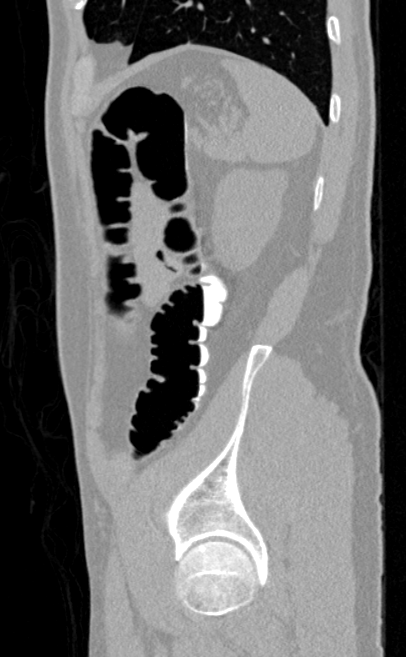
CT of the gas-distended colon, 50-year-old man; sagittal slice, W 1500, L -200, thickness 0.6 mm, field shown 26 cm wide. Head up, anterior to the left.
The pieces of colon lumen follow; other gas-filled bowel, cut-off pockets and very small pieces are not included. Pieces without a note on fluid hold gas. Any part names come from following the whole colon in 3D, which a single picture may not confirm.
In pixels: boxes by their left, top, right and bottom edges, outlines as x,y pairs in turn, points as (x, y).
Patient supine: fluid settles along the posterior wall.
The plane lies 9 cm left of the midline. 6 separate pieces of colon lumen.
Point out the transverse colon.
(l=92, t=130, r=131, b=224), 2.0 cm wide; (l=106, t=229, r=126, b=243), 0.9 cm wide; outline (114,259,118,259,118,263,122,265,133,265,134,274,126,276,123,279,129,285,139,286,139,293,134,298,123,300,121,302,122,308,120,309,113,308,109,303,109,295,113,291,110,285,111,280,109,278,109,271,111,262), 1.2 cm wide.
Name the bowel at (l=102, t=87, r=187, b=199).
Descending colon running into the left colic (splenic) flexure, 3.1 cm wide, a little fluid, near 130 HU, up to 3 mm deep, fluid at (l=183, t=122, r=187, b=168).
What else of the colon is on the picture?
Descending colon near the sigmoid colon, outline (197,285,221,286,226,296,220,302,219,319,206,327,204,339,187,340,189,345,203,343,208,353,203,365,188,366,197,375,196,394,189,400,192,410,180,417,182,421,173,421,176,427,154,449,137,454,130,432,137,431,132,420,138,412,139,393,151,391,147,386,149,380,166,380,151,370,151,362,159,357,151,352,158,346,152,342,156,334,152,321,158,312,165,313,163,305,175,305,170,300,173,292,187,294,186,286), 2.5 cm wide, about 15% fluid, contrast-tagged, about 790 HU, up to 19 mm deep, fluid at (l=197, t=286, r=226, b=340) and (l=197, t=343, r=208, b=365).
Descending colon, (l=165, t=219, r=194, b=250), 1.7 cm wide.